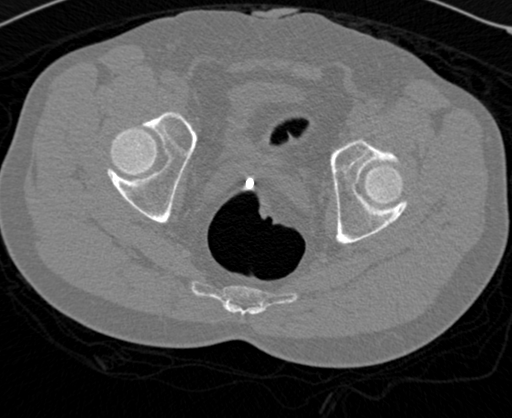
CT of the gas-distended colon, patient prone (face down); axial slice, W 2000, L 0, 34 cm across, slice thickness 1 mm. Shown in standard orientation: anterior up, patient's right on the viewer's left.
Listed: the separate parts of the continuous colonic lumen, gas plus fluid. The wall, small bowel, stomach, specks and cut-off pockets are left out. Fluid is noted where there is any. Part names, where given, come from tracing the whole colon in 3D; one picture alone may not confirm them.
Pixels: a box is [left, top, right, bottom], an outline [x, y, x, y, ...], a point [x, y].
The slice lies about 12 cm below the top of the iliac crests. The open lumen of the colon shows in 2 places.
1. Rectum, near the midline: outline [248, 176, 253, 178, 252, 193, 259, 217, 269, 217, 272, 225, 297, 232, 304, 242, 295, 267, 278, 278, 263, 279, 250, 270, 247, 274, 229, 270, 216, 260, 209, 246, 208, 233, 214, 217, 222, 206, 243, 193, 239, 189]; 4.0 cm wide; under 5% fluid, tagged (1480 HU), up to 11 mm deep, fluid at [239, 176, 254, 192].
2. Sigmoid colon, near the midline: outline [301, 119, 305, 120, 306, 124, 301, 129, 298, 135, 294, 135, 287, 129, 285, 131, 287, 135, 286, 139, 280, 140, 279, 143, 272, 142, 272, 134, 277, 128, 282, 126, 286, 122, 290, 122, 293, 120, 297, 121]; 0.9 cm wide.